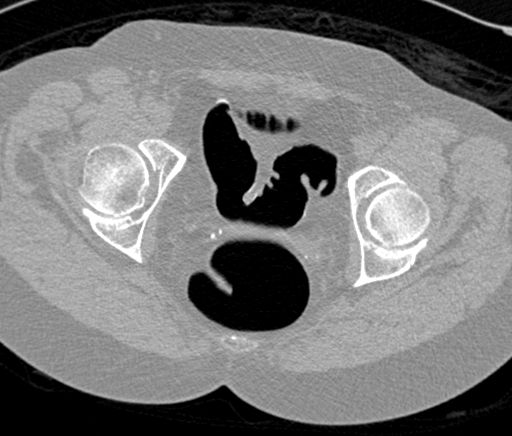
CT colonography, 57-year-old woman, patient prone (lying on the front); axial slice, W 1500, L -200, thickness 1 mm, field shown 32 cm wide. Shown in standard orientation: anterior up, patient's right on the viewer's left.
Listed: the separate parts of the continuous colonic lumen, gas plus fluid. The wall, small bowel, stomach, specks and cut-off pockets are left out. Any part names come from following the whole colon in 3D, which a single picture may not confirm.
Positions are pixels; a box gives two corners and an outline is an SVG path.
Height: about 13 cm below the top of the iliac crests. The open lumen of the colon shows in 3 places.
1. Rectum near the sigmoid colon, near the midline: x1=189 y1=241 x2=308 y2=330; 4.7 cm wide; no fluid.
2. Sigmoid colon, near the midline: outline M221 99L238 138L245 141L255 161L253 181L241 196L244 206L262 196L266 185L273 188L271 178L280 179L273 168L275 161L294 147L315 146L335 158V182L327 194H322L328 184L326 178L315 188L305 172L299 175L306 200L293 224H265L229 218L220 212L218 185L207 163L203 133L208 114Z; 2.8 cm wide; gas, with bright residue at its wall.
3. Sigmoid colon, near the midline: x1=247 y1=114 x2=265 y2=127; 0.7 cm wide; filled with gas.